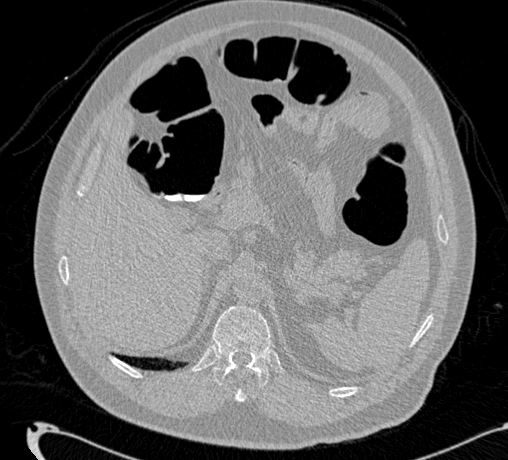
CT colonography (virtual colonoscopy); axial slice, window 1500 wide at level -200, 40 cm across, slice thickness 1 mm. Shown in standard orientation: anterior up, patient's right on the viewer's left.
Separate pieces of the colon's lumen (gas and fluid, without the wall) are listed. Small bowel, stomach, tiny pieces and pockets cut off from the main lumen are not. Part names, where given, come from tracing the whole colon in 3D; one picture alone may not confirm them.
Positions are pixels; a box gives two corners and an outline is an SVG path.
Patient supine: fluid settles along the posterior wall.
Height: about 15 cm above the iliac crests. Colon lumen: 6 pieces.
Right colic (hepatic) flexure running into the ascending colon, on the patient's right, at outline M212 109L222 119L223 140L218 173L204 198L168 199L162 190L152 191L145 173L128 163L129 155L142 141L148 144V154L152 144H156L160 156L154 168L159 169L170 157L162 142L163 137L174 136L167 130L169 126Z: 4.0 cm wide, 5% of it is fluid, tagged bright, near 1010 HU, up to 7 mm deep, fluid at x1=163 y1=192 x2=205 y2=200. Transverse colon running into the right colic (hepatic) flexure, on the patient's right, at outline M183 57H189L199 65L210 100L208 104L167 121L159 118V109L143 112L132 105L133 93L145 81L166 65H176Z: 3.9 cm wide, gas only. Transverse colon, near the midline, at x1=224 y1=37 x2=295 y2=80: 2.6 cm wide, gas-filled, no fluid. Transverse colon near the left colic (splenic) flexure, on the patient's left, at x1=288 y1=40 x2=349 y2=104: 3.4 cm wide, filled with gas. Descending colon, on the patient's left, at x1=343 y1=156 x2=406 y2=244: 4.0 cm wide, filled with gas. Descending colon, on the patient's left, at outline M389 144H396L403 148L404 155L400 162L396 161L389 155L381 152L383 150L382 149L388 146Z: 1.2 cm wide, filled with gas.
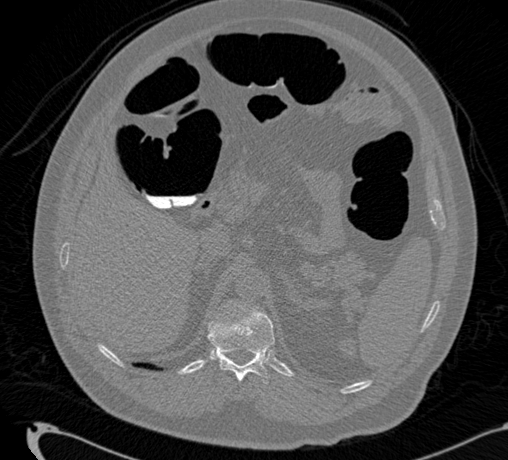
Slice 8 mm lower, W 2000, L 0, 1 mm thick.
5 separate pieces of colon lumen.
Ascending colon near the right colic (hepatic) flexure, on the patient's right, at x1=117 y1=109 x2=220 y2=208: 3.9 cm wide, fluid fills about 10%, contrast-tagged, about 1020 HU, up to 13 mm deep, fluid at x1=146 y1=192 x2=200 y2=208. Transverse colon near the right colic (hepatic) flexure, on the patient's right, at outline M175 57L184 60L196 70L198 74L196 88L161 108L145 113L130 111L125 104L129 93L142 80L167 65L168 60Z: 2.9 cm wide, filled with gas. Right colic (hepatic) flexure, on the patient's right, at x1=179 y1=101 x2=195 y2=113: 0.5 cm wide, gas only. Transverse colon, on the patient's left, at x1=207 y1=34 x2=344 y2=104: 4.3 cm wide, gas only. Descending colon, on the patient's left, at x1=348 y1=132 x2=411 y2=239: 3.9 cm wide, no fluid.
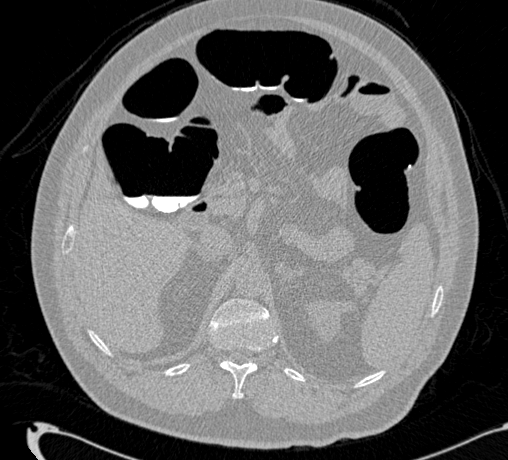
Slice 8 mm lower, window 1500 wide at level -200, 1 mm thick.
5 separate pieces of colon lumen.
Ascending colon near the right colic (hepatic) flexure, on the patient's right, at x1=102 y1=124 x2=218 y2=212: 4.7 cm wide, fluid fills about 10%, tagged bright, near 1020 HU, up to 16 mm deep, fluid at x1=123 y1=193 x2=196 y2=212. Transverse colon near the right colic (hepatic) flexure, on the patient's right, at x1=123 y1=58 x2=197 y2=121: 4.0 cm wide, a little fluid, tagged (720 HU), up to 5 mm deep, fluid at x1=159 y1=116 x2=175 y2=121. Right colic (hepatic) flexure, on the patient's right, at x1=191 y1=118 x2=208 y2=123: 0.4 cm wide, filled with gas. Transverse colon, near the midline, at x1=196 y1=30 x2=336 y2=102: 4.7 cm wide, a little fluid, tagged bright, near 650 HU, up to 5 mm deep, fluid at x1=242 y1=84 x2=276 y2=90. Descending colon, on the patient's left, at x1=349 y1=128 x2=418 y2=232: 4.2 cm wide, gas only.